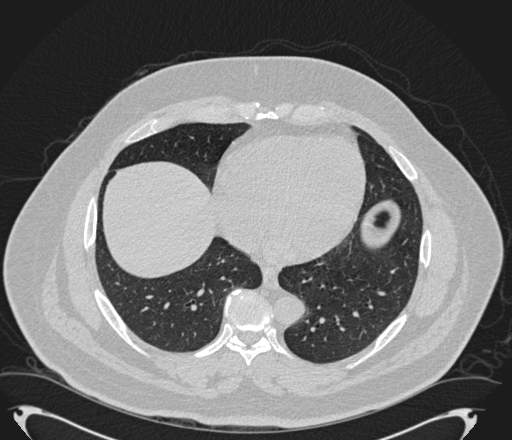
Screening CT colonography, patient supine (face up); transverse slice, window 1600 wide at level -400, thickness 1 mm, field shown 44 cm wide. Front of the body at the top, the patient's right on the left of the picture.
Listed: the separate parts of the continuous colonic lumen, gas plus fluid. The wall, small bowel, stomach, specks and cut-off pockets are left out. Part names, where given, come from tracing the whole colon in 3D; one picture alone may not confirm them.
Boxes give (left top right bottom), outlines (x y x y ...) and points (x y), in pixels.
Height: about 23 cm above the top of the iliac crests. Colon lumen: one piece.
1. Splenic flexure, on the patient's left: (375 212 388 226); 0.7 cm wide; no fluid.